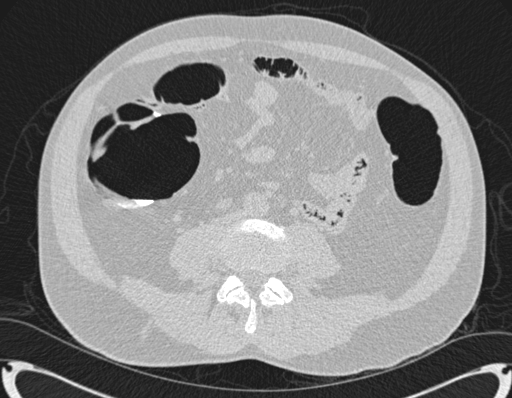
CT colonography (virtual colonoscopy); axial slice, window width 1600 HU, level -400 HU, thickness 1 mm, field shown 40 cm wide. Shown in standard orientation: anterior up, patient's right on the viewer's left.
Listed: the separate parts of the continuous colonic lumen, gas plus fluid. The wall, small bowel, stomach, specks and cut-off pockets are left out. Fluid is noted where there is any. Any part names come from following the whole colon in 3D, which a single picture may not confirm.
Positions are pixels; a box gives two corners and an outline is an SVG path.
Position: supine (face up), as the fluid layers on the back side.
The slice lies about 1 cm above the iliac crests. 5 separate pieces of colon lumen.
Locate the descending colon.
On the patient's left, x1=377 y1=97 x2=441 y2=204, 3.9 cm wide.
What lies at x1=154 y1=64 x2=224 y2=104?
Transverse colon, 3.0 cm wide.
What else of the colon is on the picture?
Cecum near the ascending colon, on the patient's right, x1=88 y1=113 x2=199 y2=207, 5.8 cm wide, about 5% fluid, tagged bright, near 400 HU, up to 9 mm deep, fluid at x1=120 y1=196 x2=153 y2=207.
Ascending colon near the cecum, on the patient's right, outline M107 116H111V119L114 122L113 124L92 144L91 138L96 125L98 122Z, 0.9 cm wide.
Cecum near the ascending colon, on the patient's right, x1=117 y1=103 x2=152 y2=120, 1.4 cm wide.